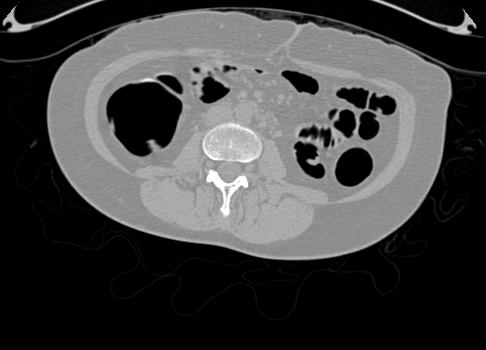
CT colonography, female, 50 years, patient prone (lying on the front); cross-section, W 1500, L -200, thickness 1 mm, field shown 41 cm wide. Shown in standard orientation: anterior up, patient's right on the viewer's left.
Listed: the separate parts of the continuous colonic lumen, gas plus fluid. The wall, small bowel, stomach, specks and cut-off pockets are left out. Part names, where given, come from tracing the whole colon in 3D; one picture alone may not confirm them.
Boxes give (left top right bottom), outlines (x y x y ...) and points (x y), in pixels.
Level: about 3 cm above the top of the iliac crests. 3 separate pieces of colon lumen.
| Part | Side | Place | Width | Content |
| --- | --- | --- | --- | --- |
| colonic loop | on the patient's right | (107 83 181 155) | 4.7 cm | gas-filled; some tagged residue lies along the wall |
| colonic loop | on the patient's right | (158 76 181 92) | 0.8 cm | no fluid |
| colonic loop | on the patient's left | (336 148 371 185) | 2.7 cm | filled with gas |